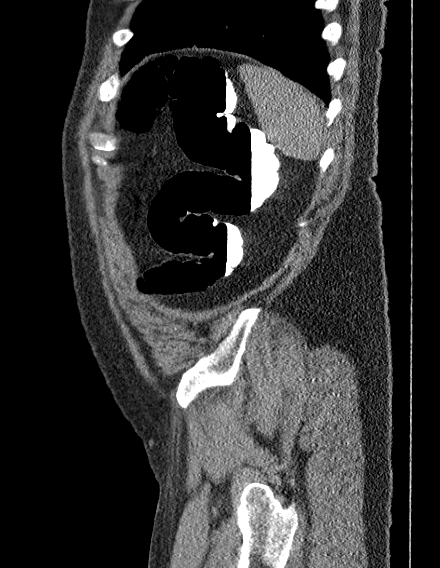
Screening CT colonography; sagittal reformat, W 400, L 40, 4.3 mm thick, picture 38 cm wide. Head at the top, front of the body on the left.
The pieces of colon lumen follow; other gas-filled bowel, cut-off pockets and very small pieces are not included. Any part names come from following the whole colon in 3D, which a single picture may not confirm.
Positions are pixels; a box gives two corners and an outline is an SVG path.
Patient supine (lying on the back): fluid settles along the posterior wall.
The plane lies 13 cm left of the midline. 3 separate pieces of colon lumen.
1. Loop of colon: outline M151 63L162 75L165 83V98L159 105L153 106L155 113L144 127L136 129L128 127L120 116L123 104L127 108L130 107L129 103L123 100L124 92L127 88L130 91L133 89L129 84L135 74L141 73V69Z; 2.9 cm wide; gas only.
2. Loop of colon: outline M182 59H211L226 74L237 100L226 114L235 125L224 130L232 135L244 124L261 131L273 147L278 163L268 165L277 168V180H247L248 198L253 184L275 185L257 192L265 197L252 210L185 207L178 223L206 215L214 229L234 225L242 258L203 288L157 291L145 277L148 272H161L167 264L201 266L217 254L215 249L173 251L158 242L149 213L164 186L187 172L244 182L227 167L191 158L180 145L174 112L180 99L170 87Z; 4.7 cm wide; 20% of it is fluid, tagged (980 HU), up to 27 mm deep, fluid at outline M224 74H226L227 78L230 81L237 97L235 107L232 111L226 114L232 115L234 117L235 125L234 127L229 129L226 128L225 117L216 116L214 114L215 112H222L224 110L223 94L225 92L223 89L226 86L224 85V79L226 77L224 76Z, x1=247 y1=128 x2=278 y2=181, x1=248 y1=184 x2=275 y2=210 and x1=223 y1=224 x2=243 y2=275.
3. Loop of colon: x1=157 y1=57 x2=175 y2=75; 0.9 cm wide; gas-filled, no fluid.